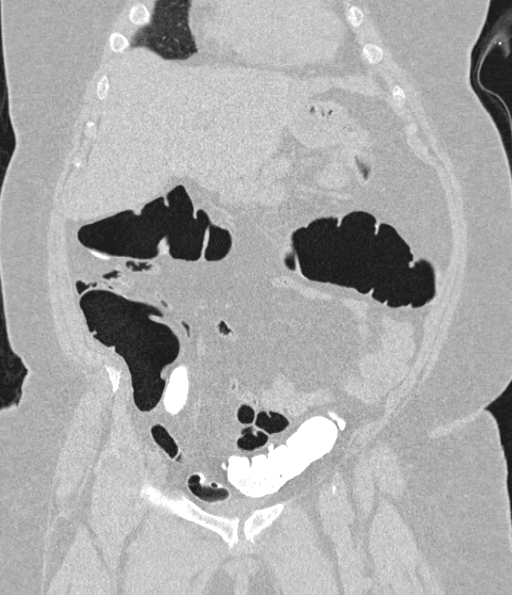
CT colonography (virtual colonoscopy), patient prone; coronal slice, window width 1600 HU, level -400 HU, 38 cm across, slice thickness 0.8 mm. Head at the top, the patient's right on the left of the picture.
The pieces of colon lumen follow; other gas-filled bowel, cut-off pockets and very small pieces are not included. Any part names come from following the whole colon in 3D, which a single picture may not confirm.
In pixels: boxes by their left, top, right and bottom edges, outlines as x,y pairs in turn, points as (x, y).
4 separate pieces of colon lumen.
Transverse colon running into the right colic (hepatic) flexure, on the patient's right, at outline (178,186,190,200,193,219,201,210,211,226,228,232,230,244,222,257,205,256,209,224,196,259,173,257,165,235,155,246,156,254,145,258,110,254,79,239,78,232,83,226,124,211,140,215,147,204,159,197,168,207,167,196): 3.3 cm wide, filled with gas. Cecum, on the patient's right, at outline (90,291,107,291,155,308,160,315,150,312,147,317,168,327,177,340,176,356,159,372,164,381,160,397,149,410,141,410,135,402,132,374,125,358,114,344,108,346,94,336,98,333,94,328,90,331,80,305,82,296): 3.8 cm wide, gas-filled; some tagged residue lies along the wall. Sigmoid colon, near the midline, at outline (331,414,343,421,342,426,336,428,332,444,279,486,270,488,261,496,248,496,229,479,223,465,230,457,251,459,268,455,285,445,292,435,300,434,301,425,313,417,335,422): 2.8 cm wide, filled with fluid, tagged bright, near 990 HU. Transverse colon, on the patient's left, at outline (359,211,374,219,375,236,381,224,394,229,409,248,410,269,420,261,429,264,433,276,431,298,417,306,411,302,391,306,387,299,381,302,374,298,373,287,362,292,353,286,309,278,302,272,293,244,294,232,320,219,336,219,335,225,339,227,346,215): 4.6 cm wide, gas-filled, no fluid.